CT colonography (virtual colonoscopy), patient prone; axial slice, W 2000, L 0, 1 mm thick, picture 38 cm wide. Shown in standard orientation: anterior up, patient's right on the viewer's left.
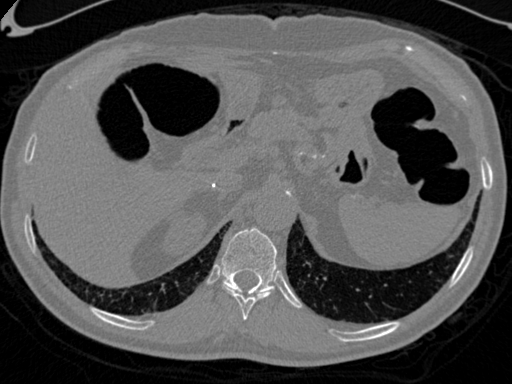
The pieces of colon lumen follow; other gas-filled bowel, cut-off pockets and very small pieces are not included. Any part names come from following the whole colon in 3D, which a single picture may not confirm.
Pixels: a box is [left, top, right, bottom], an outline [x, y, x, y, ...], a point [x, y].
Height: about 15 cm above the top of the iliac crests. Colon lumen: 2 pieces.
1. Transverse colon running into the hepatic flexure, on the patient's right: outline [151, 64, 181, 69, 206, 79, 218, 93, 217, 107, 198, 128, 183, 135, 170, 134, 152, 124, 132, 87, 124, 82, 148, 142, 142, 156, 127, 159, 113, 149, 102, 130, 98, 119, 101, 99, 122, 75]; 4.7 cm wide; filled with gas.
2. Splenic flexure running into the transverse colon, on the patient's left: outline [408, 88, 423, 93, 434, 114, 431, 119, 423, 116, 406, 124, 420, 131, 437, 130, 444, 134, 456, 157, 443, 166, 468, 174, 464, 195, 452, 203, 423, 199, 419, 192, 425, 180, 421, 177, 413, 183, 408, 181, 398, 152, 381, 141, 374, 128, 374, 106]; 3.5 cm wide; gas-filled, no fluid.